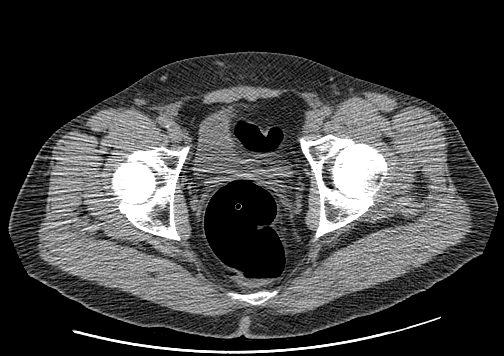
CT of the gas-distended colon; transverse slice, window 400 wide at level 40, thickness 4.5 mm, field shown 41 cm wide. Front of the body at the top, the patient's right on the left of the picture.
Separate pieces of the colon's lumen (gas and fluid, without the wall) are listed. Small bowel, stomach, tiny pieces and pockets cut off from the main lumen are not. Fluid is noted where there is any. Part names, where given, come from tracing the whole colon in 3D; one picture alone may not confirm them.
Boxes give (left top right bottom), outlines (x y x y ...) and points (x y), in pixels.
Position: supine (face up), as the fluid layers on the posterior side.
Height: about 14 cm below the iliac crests. Colon lumen: 2 pieces.
Colonic loop, near the midline, at (205 181 284 286): 4.2 cm wide, 5% of it is fluid, untagged (40 HU), up to 9 mm deep, fluid at (239 276 276 286). Colonic loop, near the midline, at outline (240 124 255 127 265 141 268 139 268 136 272 130 278 130 280 132 280 138 276 142 276 158 270 159 249 148 249 145 241 139 237 130): 1.5 cm wide, fluid fills about 25%, untagged (20 HU), up to 13 mm deep, fluid at (255 144 277 159).